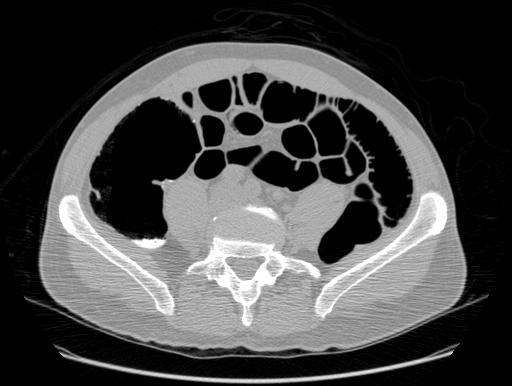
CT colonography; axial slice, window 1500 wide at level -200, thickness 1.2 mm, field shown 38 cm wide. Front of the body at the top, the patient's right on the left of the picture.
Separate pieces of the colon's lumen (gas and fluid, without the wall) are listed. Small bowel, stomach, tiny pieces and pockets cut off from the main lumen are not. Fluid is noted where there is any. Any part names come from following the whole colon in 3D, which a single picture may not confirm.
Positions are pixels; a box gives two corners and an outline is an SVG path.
Position: supine (face up), as the fluid layers on the posterior side.
The slice lies about 2 cm below the iliac crests. The open lumen of the colon shows in 2 places.
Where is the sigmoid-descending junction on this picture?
On the patient's left, outline M361 184L366 185L371 192L369 201L376 208L380 233L371 241L355 243L346 254L328 263L321 259L318 252L321 240L338 221L348 204L366 200L356 194L357 186Z, 2.8 cm wide.
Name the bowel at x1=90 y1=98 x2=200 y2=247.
Cecum near the ascending colon, 5.4 cm wide, under 5% fluid, tagged bright, near 740 HU, up to 9 mm deep, fluid at x1=135 y1=236 x2=164 y2=247.